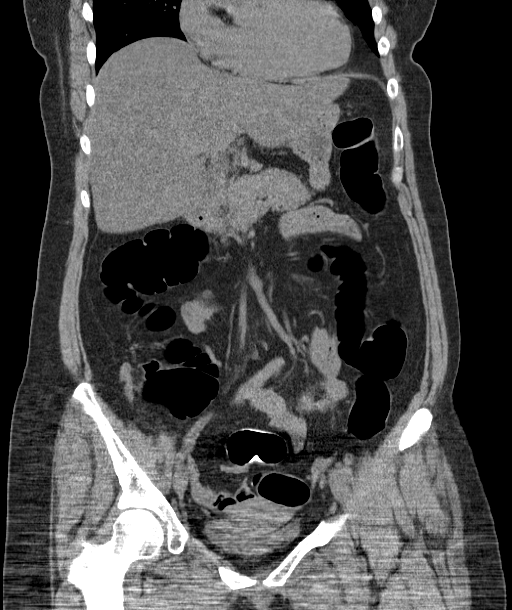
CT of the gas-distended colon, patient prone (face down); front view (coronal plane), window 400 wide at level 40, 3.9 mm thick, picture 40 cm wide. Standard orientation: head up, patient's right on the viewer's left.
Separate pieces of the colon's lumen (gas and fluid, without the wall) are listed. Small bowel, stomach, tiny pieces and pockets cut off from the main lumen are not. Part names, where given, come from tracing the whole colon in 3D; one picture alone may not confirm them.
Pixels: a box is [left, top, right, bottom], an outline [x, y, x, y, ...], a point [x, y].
Colon lumen: 14 pieces.
Transverse colon running into the hepatic flexure, on the patient's right, at outline [180, 226, 188, 226, 203, 236, 203, 257, 197, 252, 193, 254, 195, 273, 172, 284, 162, 275, 160, 280, 165, 288, 151, 292, 143, 291, 128, 279, 125, 290, 134, 295, 112, 297, 111, 286, 102, 278, 105, 260, 133, 242, 138, 241, 146, 248, 149, 244, 145, 237, 150, 232, 167, 231, 170, 242, 172, 230]: 3.0 cm wide, gas only. Ascending colon near the hepatic flexure, on the patient's right, at [125, 301, 137, 309]: 0.6 cm wide, filled with gas. Ascending colon near the cecum, on the patient's right, at [151, 310, 171, 328]: 1.2 cm wide, gas-filled, no fluid. Cecum, on the patient's right, at outline [177, 369, 191, 369, 217, 383, 215, 394, 194, 414, 191, 412, 189, 415, 171, 403, 161, 396, 151, 384, 159, 373, 172, 372]: 3.1 cm wide, no fluid. Cecum near the ascending colon, on the patient's right, at outline [179, 343, 186, 344, 187, 348, 193, 348, 197, 352, 185, 359, 180, 360, 176, 357, 172, 350, 172, 348]: 1.1 cm wide, filled with gas. Cecum, on the patient's right, at [186, 354, 208, 365]: 0.7 cm wide, filled with gas. Cecum, on the patient's right, at [200, 365, 216, 374]: 0.6 cm wide, gas-filled, no fluid. Sigmoid colon, near the midline, at outline [240, 431, 249, 431, 250, 434, 254, 432, 254, 435, 256, 433, 267, 434, 270, 436, 274, 435, 283, 442, 285, 452, 281, 458, 276, 461, 262, 460, 260, 456, 261, 458, 263, 456, 263, 459, 266, 456, 264, 453, 259, 454, 261, 451, 259, 450, 259, 445, 254, 444, 256, 440, 259, 439, 258, 436, 254, 435, 254, 440, 250, 440, 249, 437, 253, 438, 254, 435, 247, 434, 246, 432, 243, 434, 247, 439, 245, 443, 243, 442, 245, 440, 242, 438, 239, 441, 236, 440, 236, 446, 229, 449, 230, 451, 232, 450, 235, 452, 237, 450, 235, 449, 244, 445, 240, 449, 243, 456, 239, 459, 242, 463, 234, 462, 229, 453, 228, 441, 232, 436, 234, 437, 231, 439, 233, 442, 234, 440, 237, 440, 238, 439, 236, 438, 241, 435, 239, 433, 237, 435, 235, 434]: 1.7 cm wide, a trace of fluid. Sigmoid colon, on the patient's left, at [259, 475, 307, 504]: 1.9 cm wide, filled with gas. Left colic (splenic) flexure, on the patient's left, at [334, 119, 370, 145]: 1.6 cm wide, no fluid. Transverse colon, on the patient's left, at outline [339, 255, 350, 259, 358, 269, 360, 285, 357, 313, 359, 322, 358, 343, 348, 362, 340, 352, 340, 345, 345, 340, 340, 335, 341, 319, 338, 310, 341, 305, 338, 300, 349, 280, 344, 276, 343, 271, 334, 269]: 1.5 cm wide, no fluid. Transverse colon near the left colic (splenic) flexure, on the patient's left, at [341, 145, 381, 208]: 2.5 cm wide, gas-filled, no fluid. Junction of the sigmoid and descending colon, on the patient's left, at [349, 378, 388, 437]: 2.5 cm wide, gas-filled, no fluid. Transverse colon, on the patient's left, at [352, 328, 405, 378]: 2.9 cm wide, filled with gas.